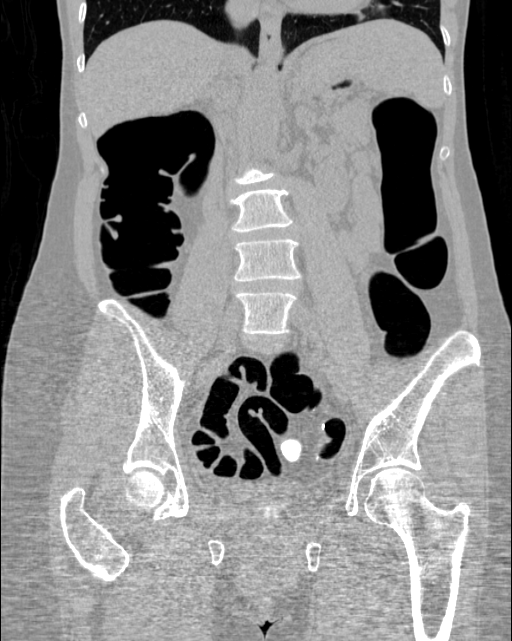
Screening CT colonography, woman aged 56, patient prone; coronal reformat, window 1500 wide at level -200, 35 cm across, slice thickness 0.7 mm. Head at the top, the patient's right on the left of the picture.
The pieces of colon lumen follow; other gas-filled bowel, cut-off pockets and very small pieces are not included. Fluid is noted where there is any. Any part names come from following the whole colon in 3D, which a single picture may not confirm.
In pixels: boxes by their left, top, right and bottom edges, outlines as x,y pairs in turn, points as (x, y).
9 separate pieces of colon lumen.
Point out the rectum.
Near the midline, outline (273,505,274,508,284,516,282,518,287,519,287,521,269,521,267,523,271,527,257,527,257,524,259,524,260,522,256,520,256,518,253,516,255,515,254,512,257,512,260,508,272,508), 1.1 cm wide, fluid-filled, almost no gas, tagged bright, near 240 HU.
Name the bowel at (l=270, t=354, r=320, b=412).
Transverse colon, 2.4 cm wide.
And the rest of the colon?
Right colic (hepatic) flexure running into the ascending colon, on the patient's right, outline (182,111,198,112,210,124,212,154,192,193,181,174,195,160,194,151,175,173,157,170,171,179,172,190,169,202,156,203,178,218,180,226,170,232,183,240,174,259,149,266,168,270,165,287,124,295,110,278,116,270,103,260,102,227,115,241,119,234,109,222,123,217,101,215,110,172,97,142,116,125), 4.0 cm wide.
Cecum-ascending junction, on the patient's right, outline (163,293,167,295,166,298,169,301,164,314,160,315,159,317,157,315,156,317,155,315,145,311,143,308,134,304,130,300,142,299,143,297), 1.4 cm wide.
Sigmoid colon, near the midline, (l=280, t=439, r=300, b=461), 1.2 cm wide, filled with fluid, contrast-tagged, about 1910 HU.
Sigmoid colon, on the patient's left, outline (332,419,342,421,344,426,344,435,338,450,330,456,322,457,321,454,325,451,326,447,332,442,333,439,328,435,325,429,325,424,327,421), 1.2 cm wide.
Sigmoid-descending junction, on the patient's left, (l=370, t=273, r=429, b=356), 3.1 cm wide.
Splenic flexure running into the transverse colon, on the patient's left, (l=373, t=98, r=436, b=253), 4.0 cm wide.
Transverse colon, on the patient's left, (l=395, t=237, r=446, b=288), 2.8 cm wide.